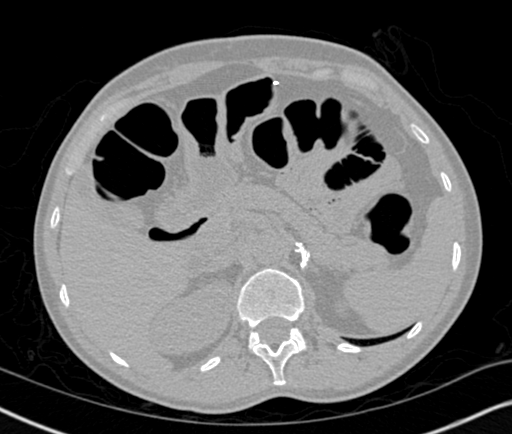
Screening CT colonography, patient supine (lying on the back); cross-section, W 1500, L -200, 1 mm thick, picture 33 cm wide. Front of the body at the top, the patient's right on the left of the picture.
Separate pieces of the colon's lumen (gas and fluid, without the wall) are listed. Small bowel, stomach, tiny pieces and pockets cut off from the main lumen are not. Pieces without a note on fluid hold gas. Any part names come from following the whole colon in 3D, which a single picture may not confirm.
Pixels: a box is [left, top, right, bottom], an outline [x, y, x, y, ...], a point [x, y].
Level: about 12 cm above the iliac crests. 5 separate pieces of colon lumen.
1. Colonic loop, on the patient's right: outline [110, 131, 161, 164, 164, 175, 156, 188, 148, 188, 143, 194, 125, 199, 102, 186, 95, 178, 93, 160, 100, 162, 105, 159, 96, 153, 96, 149]; 3.1 cm wide.
2. Colonic loop, on the patient's right: outline [142, 104, 157, 106, 169, 119, 177, 143, 168, 155, 156, 154, 145, 149, 115, 127, 117, 121]; 2.7 cm wide.
3. Colonic loop, near the midline: [253, 118, 286, 167]; 2.0 cm wide.
4. Colonic loop, on the patient's left: [285, 99, 341, 151]; 1.7 cm wide.
5. Colonic loop, on the patient's left: [368, 194, 410, 253]; 2.2 cm wide.